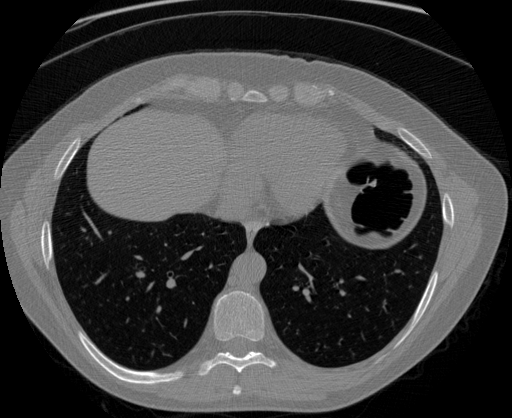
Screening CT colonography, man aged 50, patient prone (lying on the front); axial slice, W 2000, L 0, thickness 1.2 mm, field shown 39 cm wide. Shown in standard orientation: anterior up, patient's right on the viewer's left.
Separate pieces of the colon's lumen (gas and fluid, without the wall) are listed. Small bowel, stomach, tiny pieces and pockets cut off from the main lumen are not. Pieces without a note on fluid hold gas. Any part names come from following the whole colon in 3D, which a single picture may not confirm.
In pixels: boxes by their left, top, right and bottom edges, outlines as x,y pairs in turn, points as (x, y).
The slice lies about 26 cm above the top of the iliac crests. The open lumen of the colon shows in one place.
Colon, on the patient's left, at (l=347, t=163, r=412, b=234): 3.2 cm wide.
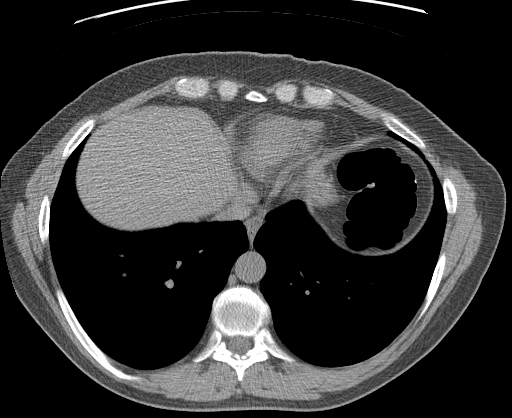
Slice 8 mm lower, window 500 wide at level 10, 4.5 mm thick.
One piece of colon lumen.
Colon, on the patient's left, at (l=338, t=150, r=415, b=246): 3.6 cm wide.
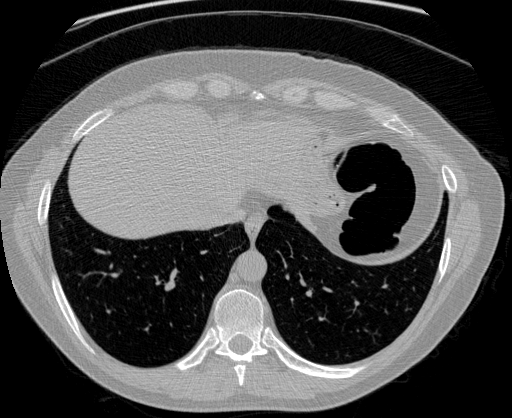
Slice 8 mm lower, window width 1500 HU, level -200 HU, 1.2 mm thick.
One piece of colon lumen.
Colon, on the patient's left, at (l=337, t=144, r=414, b=254): 3.5 cm wide.